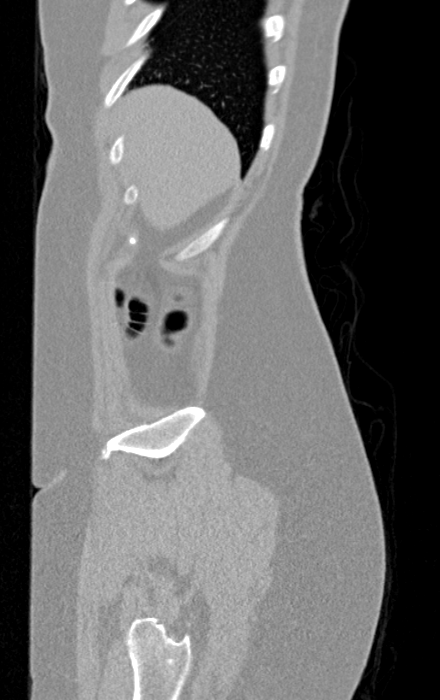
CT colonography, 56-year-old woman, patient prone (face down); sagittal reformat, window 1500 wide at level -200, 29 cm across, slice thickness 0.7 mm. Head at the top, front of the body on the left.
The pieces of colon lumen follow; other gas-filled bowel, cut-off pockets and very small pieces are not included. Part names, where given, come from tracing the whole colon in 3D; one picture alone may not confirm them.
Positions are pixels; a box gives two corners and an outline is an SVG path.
The plane lies 11 cm right of the midline. The open lumen of the colon shows in one place.
1. Ascending colon: x1=166 y1=312 x2=184 y2=330; 1.1 cm wide; gas-filled, no fluid.